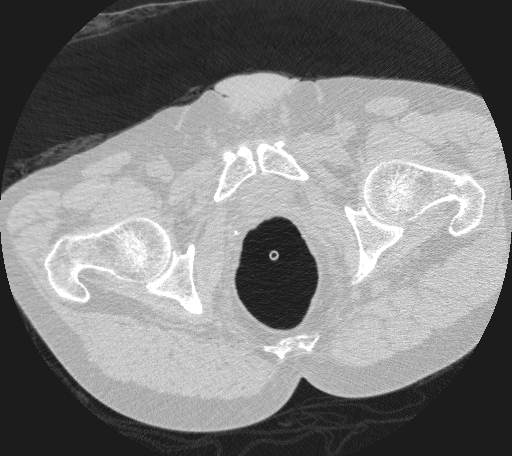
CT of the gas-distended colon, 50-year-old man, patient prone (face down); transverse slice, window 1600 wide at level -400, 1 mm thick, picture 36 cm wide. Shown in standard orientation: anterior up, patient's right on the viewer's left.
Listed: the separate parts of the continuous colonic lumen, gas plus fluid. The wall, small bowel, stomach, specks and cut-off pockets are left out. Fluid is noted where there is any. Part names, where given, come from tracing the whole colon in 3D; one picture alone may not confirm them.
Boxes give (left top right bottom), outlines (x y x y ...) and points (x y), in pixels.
The slice lies about 16 cm below the iliac crests. The open lumen of the colon shows in one place.
| Part | Place | Width |
| --- | --- | --- |
| rectum | (236 218 317 328) | 5.5 cm |